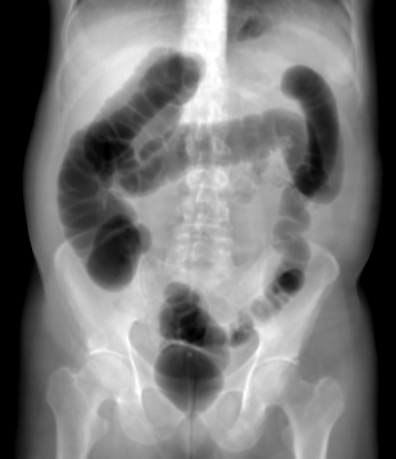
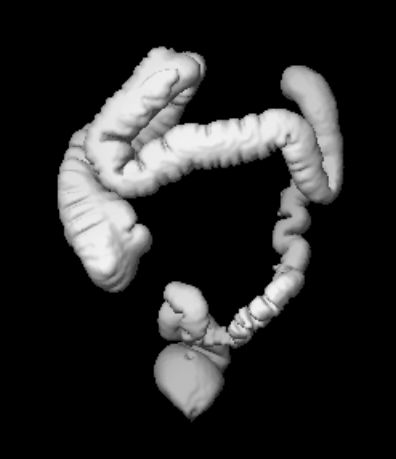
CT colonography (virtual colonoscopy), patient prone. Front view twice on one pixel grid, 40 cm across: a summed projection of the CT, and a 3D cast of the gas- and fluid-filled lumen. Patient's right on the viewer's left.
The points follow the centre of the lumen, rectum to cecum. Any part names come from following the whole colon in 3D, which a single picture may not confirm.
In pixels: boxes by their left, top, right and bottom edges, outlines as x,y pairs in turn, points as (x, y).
Rectum: (188, 412), (173, 380), (195, 368), (206, 354).
Rectosigmoid region: (206, 354), (195, 327), (171, 321).
Sigmoid colon: (171, 321), (179, 294), (195, 308), (191, 333), (219, 338), (239, 339), (255, 321), (280, 294), (294, 280), (290, 283).
Junction of the sigmoid and descending colon: (290, 283), (297, 262), (283, 242), (291, 227).
Descending colon: (291, 227), (295, 201), (318, 170), (323, 132), (317, 103).
Splenic flexure: (317, 103), (298, 81), (308, 94).
Transverse colon: (308, 94), (323, 129), (330, 167), (317, 190), (304, 158), (288, 125), (252, 139), (214, 146), (177, 156), (145, 179), (113, 170), (105, 134), (131, 108), (161, 81), (175, 70).
Right colic (hepatic) flexure: (175, 70), (177, 76), (162, 102).
Ascending colon: (162, 102), (140, 134), (107, 149), (83, 166), (79, 194), (83, 204).
Upper cecum or lowest ascending colon: (83, 204), (97, 236).
Cecum: (97, 236), (114, 262), (116, 263).
Centerline length 172 cm. It holds 1,990 mL of gas and 10 mL of fluid. Widest in the ascending colon, 4.8 cm. The splenic flexure is 15 cm and the hepatic flexure 15 cm above the top of the iliac crests.